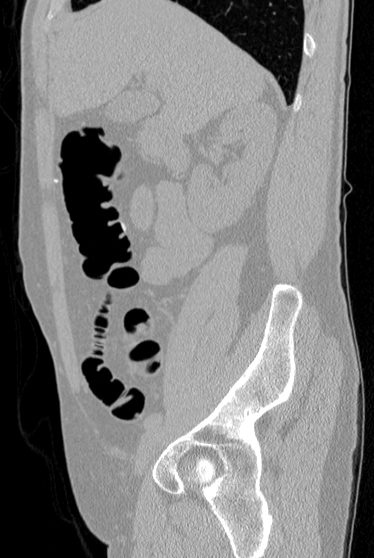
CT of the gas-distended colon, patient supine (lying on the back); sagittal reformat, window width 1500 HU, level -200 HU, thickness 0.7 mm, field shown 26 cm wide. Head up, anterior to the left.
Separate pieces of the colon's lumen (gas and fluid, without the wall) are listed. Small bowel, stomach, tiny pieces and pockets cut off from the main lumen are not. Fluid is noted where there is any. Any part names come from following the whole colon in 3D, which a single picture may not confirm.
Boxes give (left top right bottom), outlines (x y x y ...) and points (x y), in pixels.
The plane lies 6 cm right of the midline. Colon lumen: 2 pieces.
1. Transverse colon running into the right colic (hepatic) flexure: outline (86 128 101 129 98 139 108 148 119 150 109 176 96 173 95 177 111 194 100 207 113 207 117 212 117 218 106 224 111 227 119 223 122 231 117 237 126 237 126 252 130 253 126 261 114 261 99 278 88 276 83 268 88 257 80 252 73 234 74 222 67 209 60 166 62 142 67 134 78 132 84 137); 2.9 cm wide.
2. Cecum: (130 340 158 360); 1.2 cm wide.